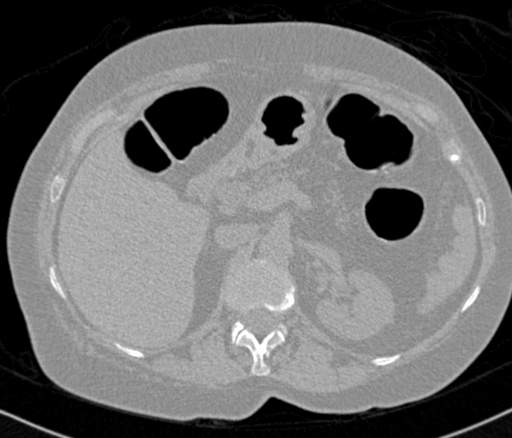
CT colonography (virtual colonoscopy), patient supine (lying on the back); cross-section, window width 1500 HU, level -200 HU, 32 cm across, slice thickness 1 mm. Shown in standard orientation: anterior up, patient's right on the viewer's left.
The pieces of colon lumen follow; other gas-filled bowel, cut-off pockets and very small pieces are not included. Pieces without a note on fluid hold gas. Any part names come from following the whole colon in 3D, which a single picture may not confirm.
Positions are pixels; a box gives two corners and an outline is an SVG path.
Height: about 12 cm above the top of the iliac crests. 4 separate pieces of colon lumen.
1. Colonic loop, on the patient's right: outline M139 121L169 160V164L158 171L138 165L126 152V135Z; 1.9 cm wide.
2. Colonic loop, on the patient's right: outline M191 88L218 92L226 101L227 114L216 131L204 136L185 156L177 158L146 118L145 112L165 95Z; 3.5 cm wide.
3. Colonic loop, on the patient's left: outline M350 94L374 104L378 108L375 115L392 116L405 126L412 138L403 161L388 160L376 167L363 168L351 160L345 139L332 131L327 120L341 98Z; 3.1 cm wide.
4. Colonic loop, on the patient's left: x1=366 y1=189 x2=422 y2=239; 3.1 cm wide.